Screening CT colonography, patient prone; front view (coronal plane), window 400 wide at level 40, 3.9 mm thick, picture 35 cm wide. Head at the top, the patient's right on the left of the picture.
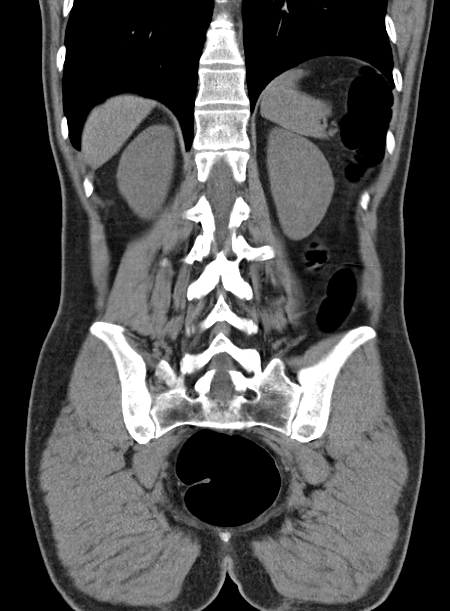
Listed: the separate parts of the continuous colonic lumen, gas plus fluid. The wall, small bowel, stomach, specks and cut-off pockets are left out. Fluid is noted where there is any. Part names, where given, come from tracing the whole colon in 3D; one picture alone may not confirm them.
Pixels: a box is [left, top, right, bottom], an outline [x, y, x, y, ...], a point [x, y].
The open lumen of the colon shows in 3 places.
1. Rectum, across the midline: [177, 432, 279, 524]; 5.1 cm wide.
2. Descending colon, on the patient's left: outline [339, 274, 346, 274, 348, 276, 350, 280, 350, 295, 342, 314, 335, 322, 327, 324, 321, 320, 320, 316, 324, 303, 333, 298, 330, 294, 331, 283]; 1.6 cm wide.
3. Descending colon running into the splenic flexure, on the patient's left: [343, 75, 391, 162]; 3.0 cm wide.